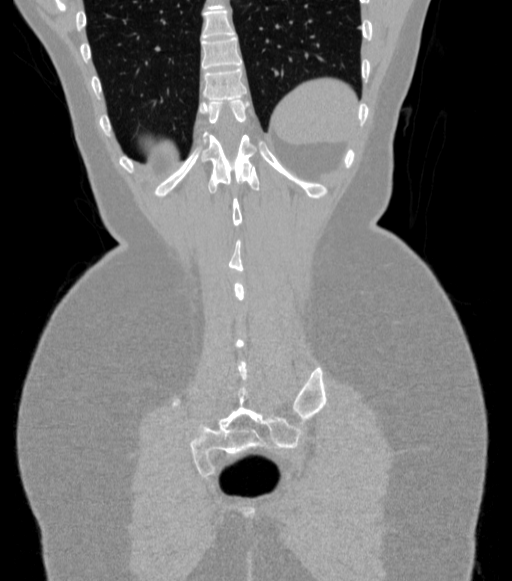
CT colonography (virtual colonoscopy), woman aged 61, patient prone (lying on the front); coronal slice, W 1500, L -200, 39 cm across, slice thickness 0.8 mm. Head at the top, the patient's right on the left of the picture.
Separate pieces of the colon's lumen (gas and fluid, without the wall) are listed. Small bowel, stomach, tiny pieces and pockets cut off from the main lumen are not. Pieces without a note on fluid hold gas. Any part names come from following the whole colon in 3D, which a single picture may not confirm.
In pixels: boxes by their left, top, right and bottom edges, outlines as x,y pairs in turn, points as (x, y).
One piece of colon lumen.
Rectum near the sigmoid colon, near the midline, at (l=220, t=456, r=278, b=496): 3.0 cm wide.